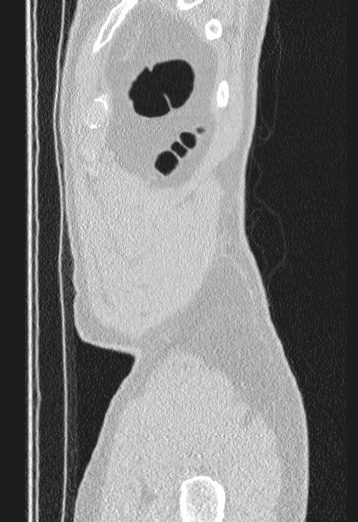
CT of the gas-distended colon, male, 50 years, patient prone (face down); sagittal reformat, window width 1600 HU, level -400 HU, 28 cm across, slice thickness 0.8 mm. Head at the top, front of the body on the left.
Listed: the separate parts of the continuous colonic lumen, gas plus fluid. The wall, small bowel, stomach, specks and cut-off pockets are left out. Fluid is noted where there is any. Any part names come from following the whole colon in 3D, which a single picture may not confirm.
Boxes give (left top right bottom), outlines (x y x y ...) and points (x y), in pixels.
The plane lies 16 cm left of the midline. The open lumen of the colon shows in 4 places.
Left colic (splenic) flexure running into the transverse colon at (130 60 193 117): 2.8 cm wide. Descending colon at (156 151 177 173): 1.4 cm wide. Descending colon at (172 142 186 156): 0.7 cm wide. Descending colon at (181 133 194 146): 0.9 cm wide.